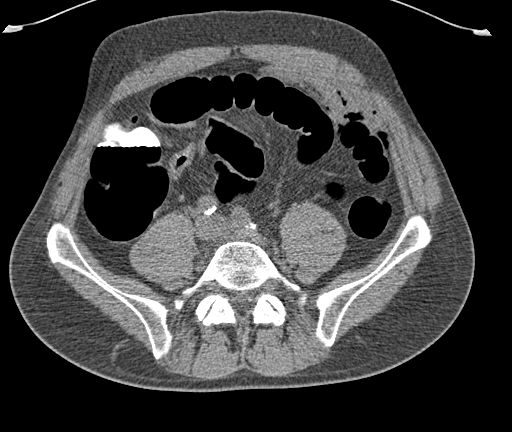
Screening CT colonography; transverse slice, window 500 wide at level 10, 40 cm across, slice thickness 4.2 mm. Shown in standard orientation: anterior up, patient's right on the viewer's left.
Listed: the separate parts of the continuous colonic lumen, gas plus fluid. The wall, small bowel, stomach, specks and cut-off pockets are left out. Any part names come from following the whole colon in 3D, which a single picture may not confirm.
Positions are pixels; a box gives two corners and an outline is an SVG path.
Patient prone: fluid settles along the front wall.
The slice lies about 3 cm below the top of the iliac crests. Colon lumen: 5 pieces.
Ascending colon near the cecum, on the patient's right, at x1=86 y1=128 x2=167 y2=239: 4.0 cm wide, fluid fills about 15%, tagged (750 HU), up to 16 mm deep, fluid at x1=97 y1=128 x2=159 y2=148. Sigmoid colon, on the patient's right, at x1=153 y1=78 x2=231 y2=121: 3.1 cm wide, gas only. Sigmoid colon, on the patient's left, at outline M238 76L250 77L254 81V88L261 79H273L283 89H293L310 99L329 120L332 135L328 146L319 154L306 157L301 149L302 139L310 137L312 131L304 130V124L291 127L276 119L273 108L267 114L261 113L256 107L255 88L249 104L239 106L235 93Z: 2.6 cm wide, gas-filled, no fluid. Sigmoid colon, on the patient's left, at outline M354 124H359L366 130L361 137L362 139L373 137L379 143V153L385 160L387 169L384 175L377 180L367 178L360 168V165L364 164L368 160V157L365 155L355 157L354 151L358 142L355 141L347 144L345 141L346 131Z: 1.7 cm wide, filled with gas. Sigmoid-descending junction, on the patient's left, at x1=350 y1=197 x2=385 y2=236: 2.7 cm wide, gas-filled, no fluid.